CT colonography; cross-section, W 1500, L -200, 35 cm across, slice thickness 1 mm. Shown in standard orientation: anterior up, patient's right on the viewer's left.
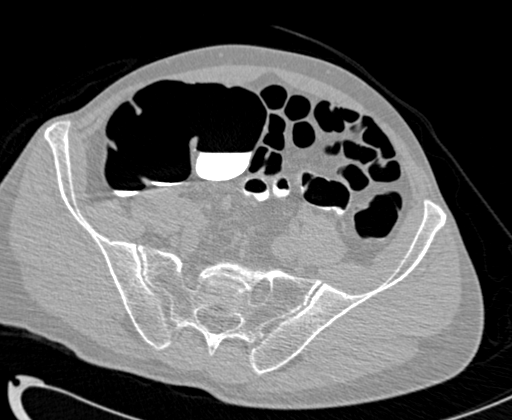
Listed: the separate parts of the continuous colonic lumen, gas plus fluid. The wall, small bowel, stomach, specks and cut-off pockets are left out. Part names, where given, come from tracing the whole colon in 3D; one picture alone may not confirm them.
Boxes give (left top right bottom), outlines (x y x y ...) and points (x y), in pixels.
The fluid lies against the back wall of the bowel, so the patient is supine (lying on the back).
The slice lies about 7 cm below the top of the iliac crests. 2 separate pieces of colon lumen.
| Part | Side | Place | Width | Content |
| --- | --- | --- | --- | --- |
| stretch from the ascending colon to the cecum | on the patient's right | (105 80 265 195) | 4.6 cm | fluid fills about 10%, tagged (2240 HU), up to 20 mm deep, fluid at (200 151 249 179), (153 180 168 185) and (115 189 137 195) |
| sigmoid colon near the descending colon | on the patient's left | (355 192 400 236) | 2.1 cm | gas-filled, no fluid |